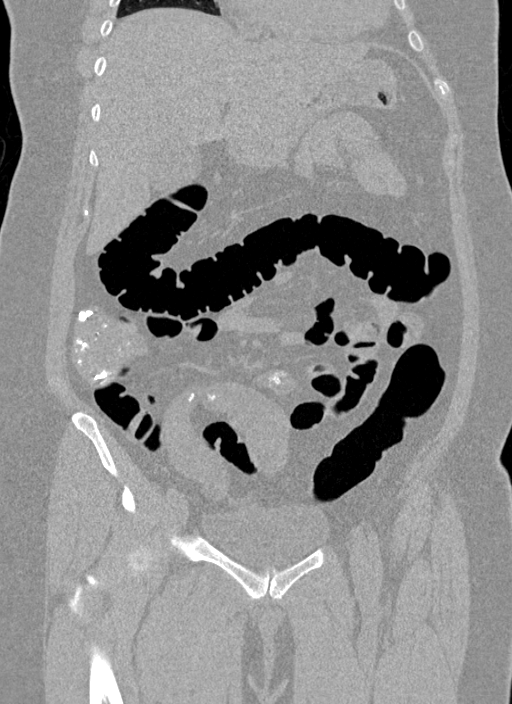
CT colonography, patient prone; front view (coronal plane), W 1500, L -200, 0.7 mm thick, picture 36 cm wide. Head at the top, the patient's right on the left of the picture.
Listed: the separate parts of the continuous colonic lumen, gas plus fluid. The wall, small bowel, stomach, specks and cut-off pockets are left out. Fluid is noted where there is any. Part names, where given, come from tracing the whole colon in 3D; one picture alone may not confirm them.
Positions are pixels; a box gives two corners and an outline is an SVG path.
7 separate pieces of colon lumen.
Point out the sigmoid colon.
On the patient's right, outline M184 390L207 392L194 395L200 398L194 399L191 404L201 405L186 408L185 414L190 433L205 454L224 464L230 475L225 488L227 494L222 498H209L200 479L186 477L169 460L168 453L179 441L171 435L170 424L164 421L167 414L161 407L170 396L182 395Z, 2.4 cm wide, fluid-filled, almost no gas, not tagged, about 40 HU; near the midline, x1=226 y1=403 x2=288 y2=471, 3.0 cm wide, filled with fluid, not tagged, about 40 HU; near the midline, x1=228 y1=392 x2=254 y2=400, 0.7 cm wide, fluid-filled, almost no gas, not tagged, about 20 HU; on the patient's left, outline M417 345L434 351L443 372L437 395L422 413L402 417L401 438L381 450L368 476L337 497L319 498L314 493L318 465L376 410L400 357Z, 3.5 cm wide.
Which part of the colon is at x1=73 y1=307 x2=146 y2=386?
Cecum, 3.9 cm wide, filled with fluid.
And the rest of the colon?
Transverse colon, across the midline, outline M160 199L196 215L166 251L150 255L159 264L148 274L157 280L170 268L178 289L185 287L180 273L190 272L199 260L216 262L218 252L236 243L242 247L247 235L262 227L308 214L318 224L334 215L369 227L396 241L398 254L404 246L417 248L426 275L435 252L448 259L449 270L413 302L395 300L388 296L390 284L383 292L371 289V270L359 277L346 253L338 265L315 245L289 264L278 258L269 279L257 270L258 286L243 288L234 300L229 294L230 303L218 311L206 305L184 320L167 309L129 308L119 300L126 288L116 295L107 290L99 258Z, 3.3 cm wide.
Transverse colon near the hepatic flexure, on the patient's right, outline M190 185H199L206 191V198L204 204L199 209L194 208L172 196L179 190L189 187Z, 1.5 cm wide.